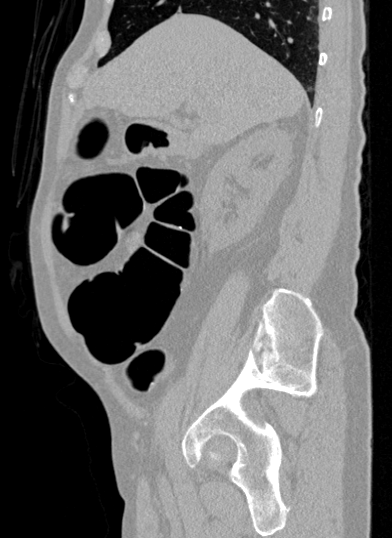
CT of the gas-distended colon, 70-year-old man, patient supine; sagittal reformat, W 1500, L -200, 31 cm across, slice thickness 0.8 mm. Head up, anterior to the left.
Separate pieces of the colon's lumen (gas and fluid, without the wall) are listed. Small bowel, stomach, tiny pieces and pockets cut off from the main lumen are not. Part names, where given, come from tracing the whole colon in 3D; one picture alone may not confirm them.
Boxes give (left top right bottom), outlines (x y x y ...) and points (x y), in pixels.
The plane lies 6 cm right of the midline. 7 separate pieces of colon lumen.
| Part | Place | Width | Content |
| --- | --- | --- | --- |
| colonic loop | (52 173 142 264) | 3.9 cm | filled with gas |
| colonic loop | outline (141 247 180 270 179 294 160 329 149 340 135 341 132 354 124 360 105 363 91 353 85 337 73 326 68 302 84 281 91 282 102 273 122 273) | 5.8 cm | filled with gas |
| colonic loop | (78 121 107 157) | 2.1 cm | gas only |
| colonic loop | (128 350 164 389) | 2.0 cm | no fluid |
| colonic loop | outline (142 167 176 171 180 176 185 178 186 182 181 186 180 181 173 192 154 202 149 202 143 195 136 173 137 170) | 2.4 cm | filled with gas |
| colonic loop | outline (151 222 162 225 167 229 189 235 188 263 186 266 175 262 145 243 145 235) | 2.2 cm | gas-filled, no fluid |
| colonic loop | outline (181 192 187 192 191 195 192 203 186 211 193 219 193 230 183 228 179 224 156 219 154 216 154 211 158 206) | 2.0 cm | gas-filled, no fluid |